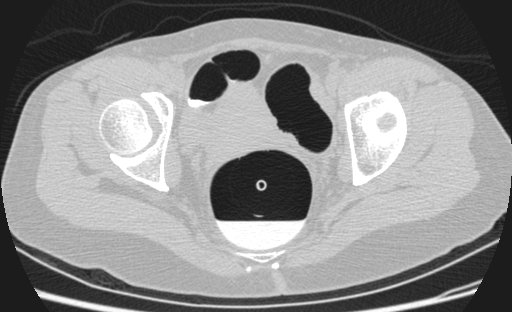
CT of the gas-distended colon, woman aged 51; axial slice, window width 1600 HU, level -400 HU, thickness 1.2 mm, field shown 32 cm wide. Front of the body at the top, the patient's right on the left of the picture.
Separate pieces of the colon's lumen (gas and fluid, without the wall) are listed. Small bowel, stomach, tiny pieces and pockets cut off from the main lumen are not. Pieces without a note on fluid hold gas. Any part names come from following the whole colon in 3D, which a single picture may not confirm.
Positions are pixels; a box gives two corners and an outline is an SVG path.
Patient supine (face up): fluid settles along the posterior wall.
The slice lies about 11 cm below the iliac crests. 3 separate pieces of colon lumen.
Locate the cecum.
On the patient's right, outline M232 51H248L256 56L259 66L254 76L247 79L231 78L223 72L226 86L220 94L209 104L190 106L188 99L191 97V87L199 70L205 64H214V57Z, 1.9 cm wide, about 5% fluid, contrast-tagged, about 680 HU, up to 6 mm deep, fluid at x1=188 y1=98 x2=210 y2=106.
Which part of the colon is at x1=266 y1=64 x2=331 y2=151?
Sigmoid colon, 2.7 cm wide.
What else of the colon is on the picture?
Rectum near the sigmoid colon, near the midline, x1=211 y1=151 x2=311 y2=250, 5.9 cm wide, 25% of it is fluid, tagged (430 HU), up to 21 mm deep, fluid at x1=216 y1=218 x2=305 y2=250.